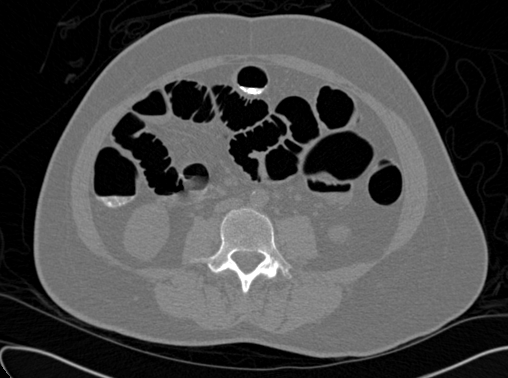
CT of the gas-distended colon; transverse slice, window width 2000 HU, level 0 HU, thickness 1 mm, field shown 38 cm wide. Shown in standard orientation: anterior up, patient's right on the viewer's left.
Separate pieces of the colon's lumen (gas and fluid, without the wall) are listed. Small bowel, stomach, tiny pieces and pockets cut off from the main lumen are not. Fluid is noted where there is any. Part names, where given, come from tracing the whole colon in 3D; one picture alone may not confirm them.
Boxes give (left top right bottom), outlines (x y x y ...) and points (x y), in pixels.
Patient supine: fluid settles along the back wall.
Level: about 2 cm above the iliac crests. Colon lumen: 5 pieces.
Ascending colon, on the patient's right, at (94 147 135 207): 3.0 cm wide, about 15% fluid, tagged (310 HU), up to 10 mm deep, fluid at (97 194 133 207). Transverse colon, near the midline, at (238 67 266 94): 2.0 cm wide, 25% of it is fluid, tagged bright, near 1160 HU, up to 7 mm deep, fluid at (239 85 262 94). Sigmoid colon, on the patient's left, at (304 132 372 179): 3.4 cm wide. Transverse colon, on the patient's left, at (317 86 352 128): 2.5 cm wide. Descending colon, on the patient's left, at (369 166 401 204): 2.4 cm wide.